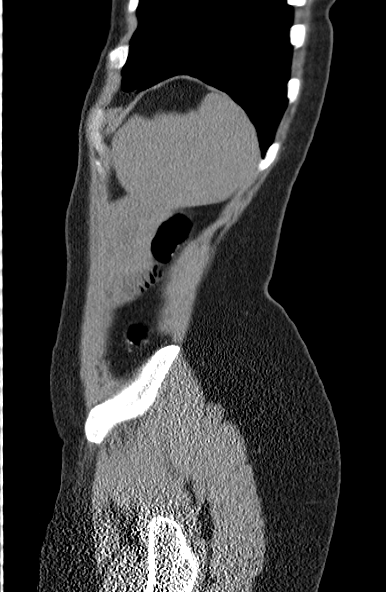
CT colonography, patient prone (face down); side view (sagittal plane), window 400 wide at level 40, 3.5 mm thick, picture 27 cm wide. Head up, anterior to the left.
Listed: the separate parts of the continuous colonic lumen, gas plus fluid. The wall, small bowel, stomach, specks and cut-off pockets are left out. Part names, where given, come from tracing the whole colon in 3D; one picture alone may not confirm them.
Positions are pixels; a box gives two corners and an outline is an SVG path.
The plane lies 11 cm left of the midline. Colon lumen: one piece.
Descending colon at outline M173 220L181 221L185 224V226L180 237L170 246L168 251L162 258L159 257L154 251V240L159 235L162 227L166 223H170Z: 1.4 cm wide, gas only.